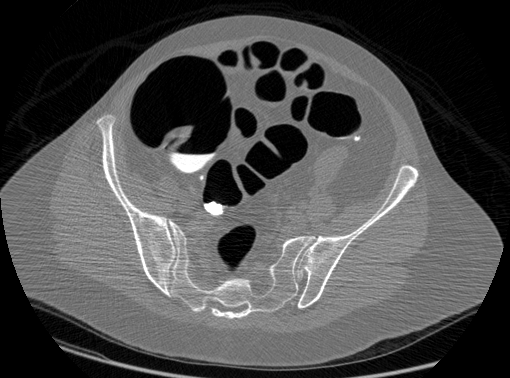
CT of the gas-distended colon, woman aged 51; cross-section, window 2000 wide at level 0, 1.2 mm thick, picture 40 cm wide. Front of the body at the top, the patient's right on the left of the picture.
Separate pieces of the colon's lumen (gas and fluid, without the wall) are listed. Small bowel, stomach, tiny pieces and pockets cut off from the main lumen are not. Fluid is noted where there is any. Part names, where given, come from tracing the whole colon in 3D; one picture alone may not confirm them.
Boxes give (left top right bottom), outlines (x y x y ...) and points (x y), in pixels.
Patient supine: fluid settles along the back wall.
Level: about 7 cm below the top of the iliac crests. 7 separate pieces of colon lumen.
| Part | Side | Place | Width | Content |
| --- | --- | --- | --- | --- |
| loop of colon | on the patient's right | (131 56 230 172) | 5.3 cm | fluid fills about 10%, tagged (1040 HU), up to 16 mm deep, fluid at (173 152 214 172) |
| loop of colon | on the patient's right | outline (219 160 224 160 229 164 232 178 241 193 241 197 235 204 225 203 222 212 215 215 205 209 203 194 209 170) | 2.4 cm | 15% of it is fluid, contrast-tagged, about 2380 HU, up to 12 mm deep, fluid at (204 200 224 215) |
| loop of colon | near the midline | outline (241 226 251 227 254 231 254 238 249 249 236 265 231 266 228 264 228 261 223 259 219 252 218 245 222 237 231 233 232 232 230 231 235 228) | 2.1 cm | gas |
| loop of colon | near the midline | outline (240 165 245 166 264 184 262 187 252 194 250 194 245 189 243 181 238 173 237 167) | 1.3 cm | gas |
| loop of colon | near the midline | outline (279 125 290 125 298 129 306 141 306 149 300 159 292 162 280 173 268 178 246 161 246 157 254 145 261 142 278 158 281 158 279 150 265 136 265 132 270 127) | 2.2 cm | gas |
| loop of colon | on the patient's left | (292 96 307 120) | 1.1 cm | gas |
| loop of colon | on the patient's left | (308 92 360 136) | 3.2 cm | gas |